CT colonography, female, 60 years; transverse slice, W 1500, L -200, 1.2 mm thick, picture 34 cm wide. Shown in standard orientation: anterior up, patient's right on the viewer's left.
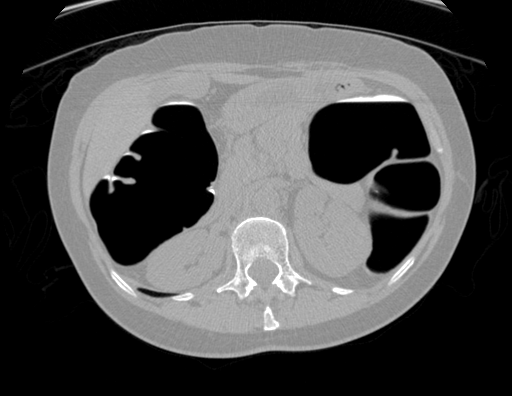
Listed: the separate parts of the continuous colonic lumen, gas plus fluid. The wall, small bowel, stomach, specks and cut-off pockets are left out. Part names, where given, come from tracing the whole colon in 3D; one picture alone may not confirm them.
In pixels: boxes by their left, top, right and bottom edges, outlines as x,y pairs in turn, points as (x, y).
The fluid lies against the front wall of the bowel, so the patient is prone.
Height: about 11 cm above the top of the iliac crests. Colon lumen: 4 pieces.
Transverse colon running into the hepatic flexure, on the patient's right, at outline (169,101,191,102,201,115,217,157,214,179,205,187,213,198,193,224,183,226,141,260,122,264,112,257,100,236,91,211,91,196,106,176,116,177,124,185,136,183,134,177,115,174,114,170,125,156,141,160,142,156,130,148,145,131,163,130,153,123,153,116,160,104): 4.9 cm wide, under 5% fluid, tagged bright, near 300 HU, up to 4 mm deep, fluid at (l=160, t=101, r=193, b=106) and (l=105, t=176, r=117, b=181). Transverse colon, on the patient's left, at (l=309, t=95, r=429, b=183): 5.2 cm wide, 5% of it is fluid, tagged bright, near 640 HU, up to 6 mm deep, fluid at (l=334, t=95, r=407, b=103). Descending colon, on the patient's left, at (l=367, t=216, r=427, b=271): 2.7 cm wide, gas-filled, no fluid. Descending colon, on the patient's left, at (l=374, t=162, r=439, b=210): 3.2 cm wide, filled with gas.